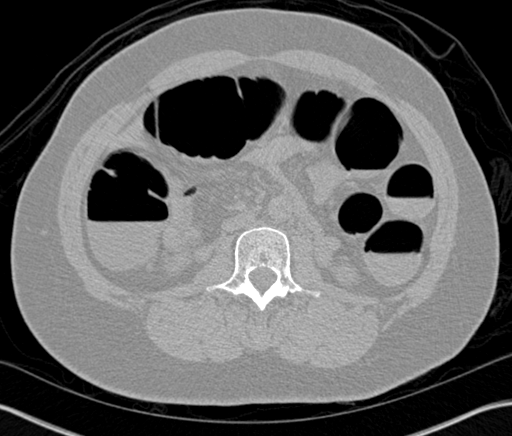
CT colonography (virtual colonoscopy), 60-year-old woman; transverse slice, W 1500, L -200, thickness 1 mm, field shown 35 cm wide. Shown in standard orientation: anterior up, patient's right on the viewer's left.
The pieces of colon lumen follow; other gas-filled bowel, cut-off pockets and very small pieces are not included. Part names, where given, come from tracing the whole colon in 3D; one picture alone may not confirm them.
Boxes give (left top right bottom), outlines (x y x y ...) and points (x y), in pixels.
The fluid lies against the posterior wall of the bowel, so the patient is supine (lying on the back).
The slice lies about 7 cm above the iliac crests. The open lumen of the colon shows in 8 places.
1. Ascending colon, on the patient's right: (86 152 168 268); 5.3 cm wide; 45% of it is fluid, untagged (30 HU), up to 35 mm deep, fluid at (86 218 168 268).
2. Transverse colon, on the patient's right: (144 103 154 135); 0.8 cm wide; gas-filled, no fluid.
3. Transverse colon, on the patient's right: (159 76 281 163); 5.2 cm wide; under 5% fluid, up to 6 mm deep, fluid at (191 155 211 163).
4. Transverse colon, on the patient's left: (293 91 343 140); 2.6 cm wide; no fluid.
5. Transverse colon, on the patient's left: (336 98 401 178); 3.9 cm wide; 10% of it is fluid, untagged (30 HU), up to 8 mm deep, fluid at (345 168 384 178).
6. Sigmoid colon, on the patient's left: (339 193 381 237); 2.5 cm wide; under 5% fluid, up to 4 mm deep, fluid at (349 232 359 237).
7. Descending colon, on the patient's left: (364 221 421 285); 3.9 cm wide; about 55% fluid, not tagged, about 50 HU, up to 25 mm deep, fluid at (364 250 421 285).
8. Sigmoid colon, on the patient's left: (387 165 434 217); 3.1 cm wide; fluid fills about 40%, not tagged, about 60 HU, up to 16 mm deep, fluid at (387 194 434 217).